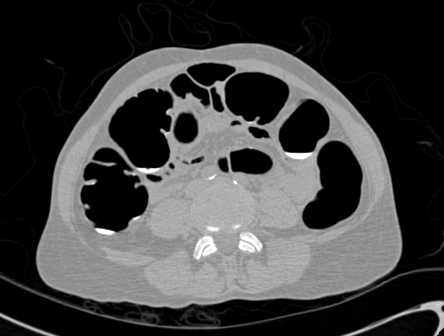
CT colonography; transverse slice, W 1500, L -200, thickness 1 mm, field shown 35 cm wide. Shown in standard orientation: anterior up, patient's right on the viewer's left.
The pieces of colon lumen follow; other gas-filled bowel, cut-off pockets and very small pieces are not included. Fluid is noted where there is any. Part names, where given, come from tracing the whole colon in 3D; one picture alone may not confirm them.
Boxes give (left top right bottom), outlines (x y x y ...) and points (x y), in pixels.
Patient supine: fluid settles along the back wall.
Level: about 1 cm above the iliac crests. The open lumen of the colon shows in 8 places.
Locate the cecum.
On the patient's right, (174 114 196 142), 1.7 cm wide.
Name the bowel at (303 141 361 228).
Descending colon, 3.2 cm wide.
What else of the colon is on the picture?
Ascending colon, on the patient's right, outline (103 148 111 149 121 157 130 168 124 168 122 172 126 176 137 176 139 181 135 181 133 187 143 186 147 194 144 210 132 216 124 228 109 234 96 230 96 223 86 214 90 205 81 197 84 186 94 185 98 181 96 178 84 178 87 165 93 163 110 167 117 164 93 158), 3.8 cm wide, a little fluid, contrast-tagged, about 1370 HU, up to 6 mm deep, fluid at (96 227 114 234).
Transverse colon, on the patient's right, (109 89 171 167), 3.7 cm wide, gas-filled; some tagged residue lies along the wall.
Sigmoid colon, near the midline, (219 158 227 171), 0.6 cm wide.
Transverse colon, near the midline, (225 73 288 124), 3.4 cm wide.
Sigmoid colon, near the midline, (230 149 271 173), 1.8 cm wide.
Transverse colon, on the patient's left, (279 100 328 158), 2.9 cm wide, 10% of it is fluid, tagged bright, near 1130 HU, up to 6 mm deep, fluid at (285 151 312 158).